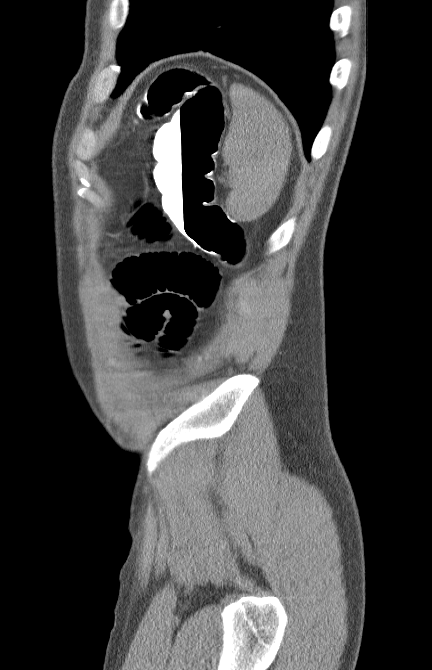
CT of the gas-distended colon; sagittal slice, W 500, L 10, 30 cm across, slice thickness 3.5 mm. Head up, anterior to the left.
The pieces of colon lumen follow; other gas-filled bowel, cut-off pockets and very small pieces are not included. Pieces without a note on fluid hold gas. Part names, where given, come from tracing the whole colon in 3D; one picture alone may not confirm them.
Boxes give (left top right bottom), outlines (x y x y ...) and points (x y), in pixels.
Patient prone: fluid settles along the front wall.
The plane lies 12 cm left of the midline. Colon lumen: 2 pieces.
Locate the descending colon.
Outline (209 87 218 93 222 127 216 148 208 155 212 164 202 174 211 181 212 197 200 204 206 209 216 206 240 230 241 254 231 260 225 259 223 252 210 253 193 245 164 209 163 194 154 177 159 163 154 154 158 131 172 121 187 101), 3.9 cm wide, 30% of it is fluid, tagged (2140 HU), fluid at outline (177 111 180 111 183 133 181 145 185 230 203 248 216 253 203 251 182 233 164 209 163 194 154 177 159 163 154 154 157 133 164 124 172 121).
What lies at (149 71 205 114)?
Left colic (splenic) flexure, 2.0 cm wide, gas, with bright residue at its wall.